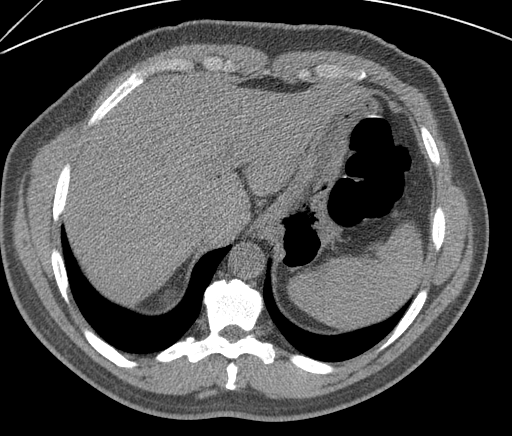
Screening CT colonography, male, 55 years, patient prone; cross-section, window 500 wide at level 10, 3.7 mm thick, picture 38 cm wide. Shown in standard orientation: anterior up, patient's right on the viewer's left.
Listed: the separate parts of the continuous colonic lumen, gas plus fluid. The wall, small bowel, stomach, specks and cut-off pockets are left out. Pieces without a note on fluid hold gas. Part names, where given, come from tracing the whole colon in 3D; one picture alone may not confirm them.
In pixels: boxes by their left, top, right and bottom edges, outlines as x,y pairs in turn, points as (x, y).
Level: about 20 cm above the iliac crests. The open lumen of the colon shows in one place.
| Part | Side | Place | Width |
| --- | --- | --- | --- |
| left colic (splenic) flexure | on the patient's left | outline (368,119,377,119,386,125,392,149,402,150,408,163,401,171,400,193,385,212,343,223,331,214,330,199,339,181,363,183,367,180,346,169,348,161,360,152,358,147,351,147,353,134) | 2.9 cm |
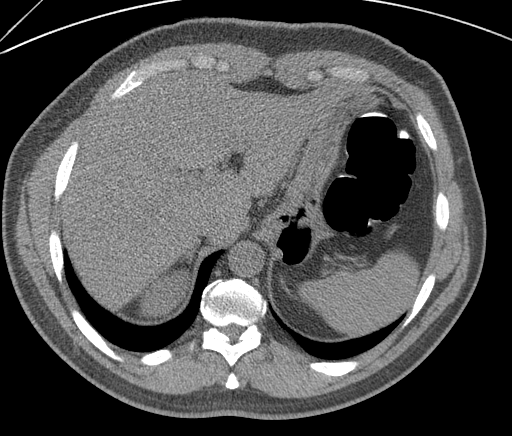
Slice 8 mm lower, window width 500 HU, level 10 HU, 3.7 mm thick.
One piece of colon lumen.
| Part | Side | Place | Width | Content |
| --- | --- | --- | --- | --- |
| left colic (splenic) flexure | on the patient's left | (l=324, t=118, r=414, b=230) | 4.0 cm | a little fluid, tagged bright, near 610 HU, up to 6 mm deep, fluid at (l=399, t=133, r=408, b=140) |
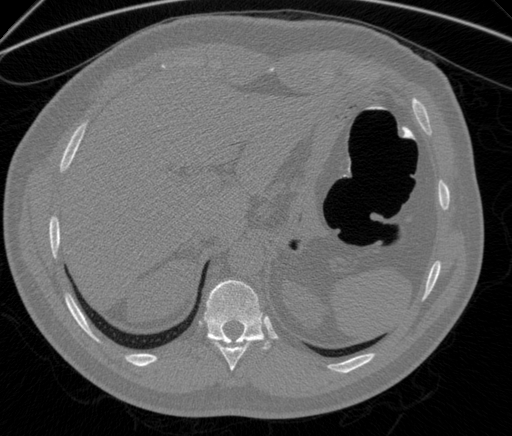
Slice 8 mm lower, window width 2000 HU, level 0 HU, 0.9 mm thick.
One piece of colon lumen.
| Part | Side | Place | Width | Content |
| --- | --- | --- | --- | --- |
| left colic (splenic) flexure | on the patient's left | outline (371,105,386,108,395,121,399,138,403,127,412,131,416,161,408,176,414,183,395,213,385,217,371,211,368,215,373,222,393,225,395,238,388,243,379,238,356,244,340,238,339,227,330,226,324,202,337,181,353,176,351,129,356,118) | 4.4 cm | a little fluid, contrast-tagged, about 700 HU, up to 11 mm deep, fluid at (l=365, t=105, r=386, b=111) and (l=401, t=127, r=415, b=141) |